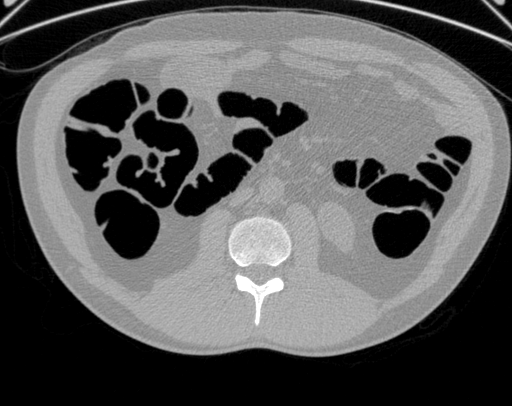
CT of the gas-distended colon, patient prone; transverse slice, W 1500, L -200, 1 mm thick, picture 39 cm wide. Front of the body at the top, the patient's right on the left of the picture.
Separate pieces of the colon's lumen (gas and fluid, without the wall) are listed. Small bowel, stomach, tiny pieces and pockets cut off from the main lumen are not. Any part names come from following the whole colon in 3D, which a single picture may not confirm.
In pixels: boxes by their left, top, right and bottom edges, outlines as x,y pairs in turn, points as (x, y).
The slice lies about 8 cm above the top of the iliac crests. 5 separate pieces of colon lumen.
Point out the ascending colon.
On the patient's right, (l=95, t=190, r=158, b=258), 3.7 cm wide, gas only.
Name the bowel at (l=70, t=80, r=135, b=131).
Transverse colon, 3.1 cm wide, no fluid.
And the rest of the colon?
Transverse colon, on the patient's right, outline (65,128,81,132,91,130,102,137,119,141,120,148,116,154,113,156,108,154,101,164,103,168,107,168,106,175,91,190,85,189,73,174,78,174,79,171,69,163), 3.0 cm wide, no fluid.
Transverse colon, on the patient's right, (l=136, t=84, r=148, b=102), 0.7 cm wide, no fluid.
Descending colon, on the patient's left, (l=373, t=210, r=429, b=257), 3.2 cm wide, gas-filled, no fluid.
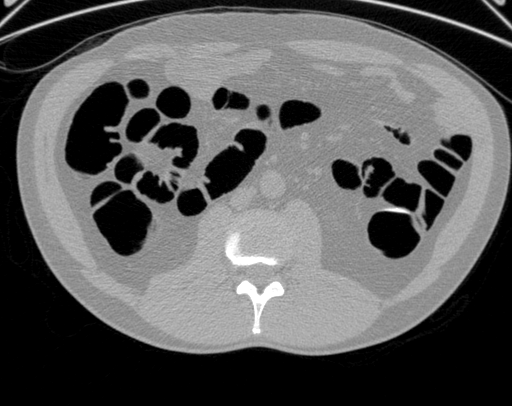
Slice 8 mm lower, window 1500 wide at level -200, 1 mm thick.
4 separate pieces of colon lumen.
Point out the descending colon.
On the patient's left, (l=368, t=212, r=418, b=257), 2.9 cm wide, gas-filled; some tagged residue lies along the wall.
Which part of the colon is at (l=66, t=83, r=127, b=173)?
Transverse colon, 3.3 cm wide, gas-filled, no fluid.
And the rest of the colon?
Ascending colon, on the patient's right, outline (106,182,117,184,120,187,92,204,91,198,94,190,98,186), 1.0 cm wide, no fluid.
Ascending colon, on the patient's right, (l=94, t=191, r=150, b=254), 3.6 cm wide, no fluid.
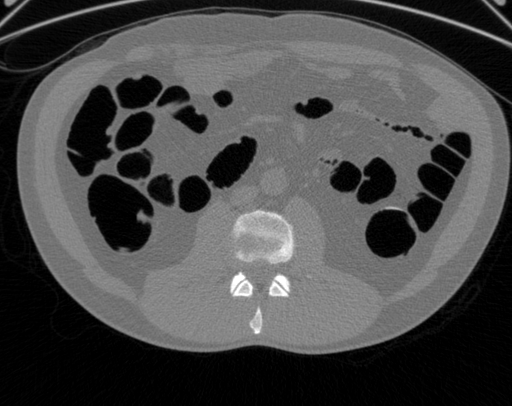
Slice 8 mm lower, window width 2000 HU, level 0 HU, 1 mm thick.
The open lumen of the colon shows in 3 places.
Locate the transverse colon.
On the patient's right, outline (98,86,107,89,115,106,115,113,104,130,104,134,109,138,105,146,110,154,106,158,95,160,91,172,83,175,71,161,68,152,80,157,82,154,68,145,68,139,76,116,92,90), 2.6 cm wide, gas only.
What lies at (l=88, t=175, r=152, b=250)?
Ascending colon, 3.5 cm wide, gas-filled, no fluid.
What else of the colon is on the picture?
Descending colon, on the patient's left, (l=366, t=211, r=414, b=256), 3.3 cm wide, gas-filled, no fluid.